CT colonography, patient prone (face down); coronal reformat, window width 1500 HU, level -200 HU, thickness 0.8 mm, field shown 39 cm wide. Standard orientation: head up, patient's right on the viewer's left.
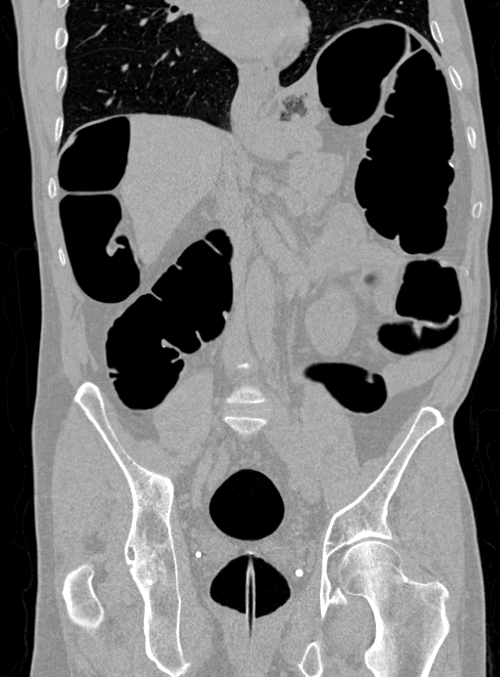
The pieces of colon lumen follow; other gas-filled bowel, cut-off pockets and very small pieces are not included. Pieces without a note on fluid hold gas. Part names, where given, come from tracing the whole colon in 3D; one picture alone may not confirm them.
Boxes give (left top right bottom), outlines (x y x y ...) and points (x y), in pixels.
The open lumen of the colon shows in 11 places.
1. Colon, on the patient's right: (58 117 129 191); 4.6 cm wide.
2. Colon, on the patient's right: (60 195 138 302); 4.1 cm wide.
3. Colon, on the patient's right: outline (217 229 224 232 231 246 231 303 228 310 221 311 223 327 207 341 196 329 200 344 191 352 161 338 163 348 178 353 170 362 181 359 183 365 158 404 131 408 115 387 118 378 110 376 119 372 108 366 108 332 139 297 150 294 163 300 152 288 170 266 183 268 177 261 192 244 201 240 221 256 205 238); 4.8 cm wide.
4. Colon, near the midline: (210 470 283 539); 5.2 cm wide.
5. Rectum, near the midline: (211 556 248 611); 2.6 cm wide; gas-filled; some tagged residue lies along the wall.
6. Rectum, near the midline: outline (252 558 260 558 273 567 285 580 289 590 289 596 282 604 257 617 256 575); 2.5 cm wide.
7. Colon, on the patient's left: outline (320 364 345 364 360 368 366 372 364 380 370 384 375 382 373 375 380 376 385 389 383 403 370 412 353 411 345 407 323 382 307 375 306 371 309 368); 2.8 cm wide.
8. Colon, on the patient's left: (317 24 404 124); 5.0 cm wide.
9. Colon, on the patient's left: (355 49 453 253); 6.7 cm wide.
10. Colon, on the patient's left: (396 260 460 322); 4.3 cm wide.
11. Colon, on the patient's left: (410 35 420 50); 0.6 cm wide.